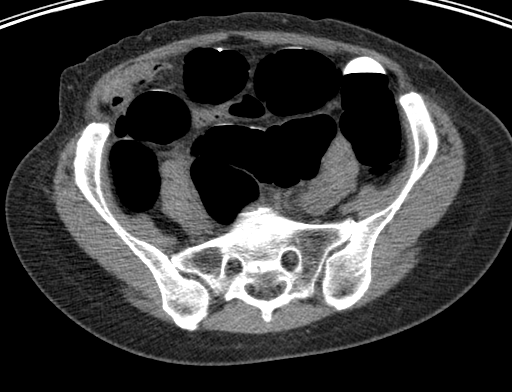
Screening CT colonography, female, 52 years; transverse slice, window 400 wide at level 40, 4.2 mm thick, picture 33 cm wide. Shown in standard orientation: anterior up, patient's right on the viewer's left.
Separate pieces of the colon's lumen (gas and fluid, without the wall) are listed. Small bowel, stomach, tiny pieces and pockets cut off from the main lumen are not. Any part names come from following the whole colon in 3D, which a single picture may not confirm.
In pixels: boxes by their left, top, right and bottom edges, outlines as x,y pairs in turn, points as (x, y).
The fluid lies against the front wall of the bowel, so the patient is prone (face down).
The slice lies about 4 cm below the top of the iliac crests. The open lumen of the colon shows in 7 places.
1. Cecum-ascending junction, on the patient's right: (l=113, t=142, r=157, b=207); 2.5 cm wide; filled with gas.
2. Sigmoid colon, on the patient's right: (l=127, t=93, r=186, b=142); 3.0 cm wide; no fluid.
3. Transverse colon, on the patient's right: (l=185, t=49, r=246, b=99); 2.9 cm wide; gas only.
4. Sigmoid colon, near the midline: outline (199,161,217,164,247,176,253,181,256,192,242,202,228,218,217,217,206,205,192,175,192,168); 2.8 cm wide; gas only.
5. Sigmoid colon, across the midline: outline (321,116,332,122,334,131,319,156,316,170,308,177,298,173,297,180,288,185,273,179,261,180,245,166,202,151,204,139,213,128,240,127,266,134,273,127); 3.3 cm wide; gas-filled, no fluid.
6. Transverse colon, near the midline: (l=257, t=50, r=333, b=113); 3.8 cm wide; filled with gas.
7. Junction of the sigmoid and descending colon, on the patient's left: (l=341, t=58, r=398, b=163); 3.3 cm wide; 10% of it is fluid, tagged (830 HU), up to 12 mm deep, fluid at (l=345, t=58, r=384, b=75).